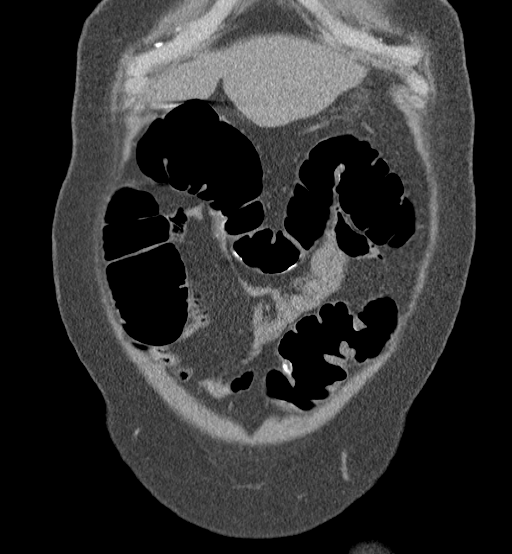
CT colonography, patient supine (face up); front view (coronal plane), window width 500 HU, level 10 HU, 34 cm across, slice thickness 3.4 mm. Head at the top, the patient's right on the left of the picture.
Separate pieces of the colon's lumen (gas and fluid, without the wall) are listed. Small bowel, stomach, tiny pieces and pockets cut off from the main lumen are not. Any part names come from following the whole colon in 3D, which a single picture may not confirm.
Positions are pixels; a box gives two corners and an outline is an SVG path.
The open lumen of the colon shows in 7 places.
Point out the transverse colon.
Transverse colon running into the right colic (hepatic) flexure, on the patient's right, outline M192 102L206 104L218 123H225L242 135L258 159V194L228 215L212 204L217 201L214 197L200 195L209 188L206 181L194 192L190 182L183 189L175 186L165 154L159 158L165 179H155L139 163L141 142L153 123L164 122L168 114Z, 4.3 cm wide, filled with gas; near the midline, x1=227 y1=203 x2=262 y2=233, 1.4 cm wide, no fluid; near the midline, outline M264 230L271 233L268 240L269 246L275 245L280 233L294 248L297 256L292 264L280 271H264L260 264L251 265L238 253L236 243L246 236L247 240L250 241Z, 1.7 cm wide, filled with gas; on the patient's left, outline M333 139L364 142L376 153L369 166L375 167L381 160L387 167L381 177L386 179L393 174L398 178L402 190L397 205L401 208L406 202L411 217L404 241L393 242L399 229L381 243L374 241L367 234L372 225L358 227L352 212L343 208L338 189L347 169L344 160L331 173L329 203L324 204L327 211L320 233L311 238L306 248L289 232L285 223L290 218L289 204L297 197V187L319 197L300 176L301 168L311 163L314 148Z, 3.2 cm wide, gas only.
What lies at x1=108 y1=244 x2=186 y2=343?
Cecum, 4.3 cm wide, gas only.
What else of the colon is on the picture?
Cecum-ascending junction, on the patient's right, x1=105 y1=191 x2=167 y2=258, 2.1 cm wide, filled with gas.
Sigmoid colon, on the patient's left, outline M380 300L393 304L390 305L394 307V318L375 354L360 360L358 350L341 338L336 348L338 355L328 351L320 354L325 363L344 372L341 379L320 387L323 396H309L305 399L308 405L300 406L291 398H280L271 392L267 378L272 372L281 375L293 391L296 388L294 365L281 354L280 346L287 333L299 334L300 321L314 317L322 325V308L342 304L351 317L352 330L361 332L370 326L359 314Z, 2.2 cm wide, gas only.